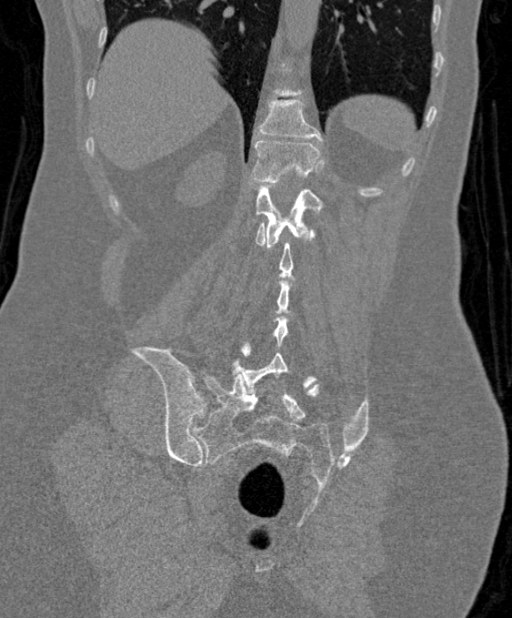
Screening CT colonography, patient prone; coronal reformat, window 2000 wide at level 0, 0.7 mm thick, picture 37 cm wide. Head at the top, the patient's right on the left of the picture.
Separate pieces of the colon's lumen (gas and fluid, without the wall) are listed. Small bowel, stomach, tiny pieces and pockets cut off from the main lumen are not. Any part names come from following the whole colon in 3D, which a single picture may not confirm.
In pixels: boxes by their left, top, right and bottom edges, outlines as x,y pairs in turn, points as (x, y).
The open lumen of the colon shows in 2 places.
1. Colonic loop, near the midline: (l=239, t=463, r=283, b=516); 3.0 cm wide; gas only.
2. Rectum, near the midline: (l=251, t=534, r=267, b=548); 0.9 cm wide; no fluid.